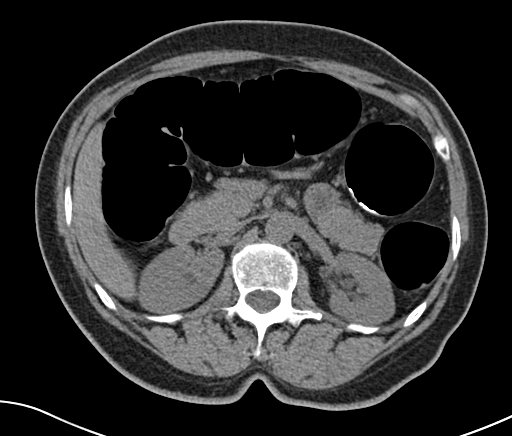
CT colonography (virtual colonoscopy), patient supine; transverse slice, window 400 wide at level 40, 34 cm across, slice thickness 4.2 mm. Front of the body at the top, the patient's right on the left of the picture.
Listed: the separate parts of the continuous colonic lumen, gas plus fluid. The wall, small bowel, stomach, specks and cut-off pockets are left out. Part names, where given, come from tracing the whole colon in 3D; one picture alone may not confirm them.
Boxes give (left top right bottom), outlines (x y x y ...) and points (x y), in pixels.
The slice lies about 11 cm above the iliac crests. 3 separate pieces of colon lumen.
1. Stretch from the transverse colon to the ascending colon, across the midline: outline (281 71 324 75 350 88 359 104 350 129 326 147 307 153 298 150 297 135 292 131 292 153 280 162 253 163 242 150 239 162 220 164 193 148 184 137 182 124 177 127 179 134 162 124 159 131 178 140 183 148 185 156 181 162 167 161 165 165 186 171 186 192 149 238 131 238 112 227 104 210 104 134 112 119 120 119 116 110 125 99 151 82 181 77 197 80 202 91 207 83 233 84 240 97 244 83 269 78 274 84); 4.8 cm wide; gas-filled, no fluid.
2. Transverse colon, on the patient's left: (346 126 432 213); 5.3 cm wide; gas, with bright residue at its wall.
3. Descending colon, on the patient's left: (382 223 447 286); 3.8 cm wide; filled with gas.